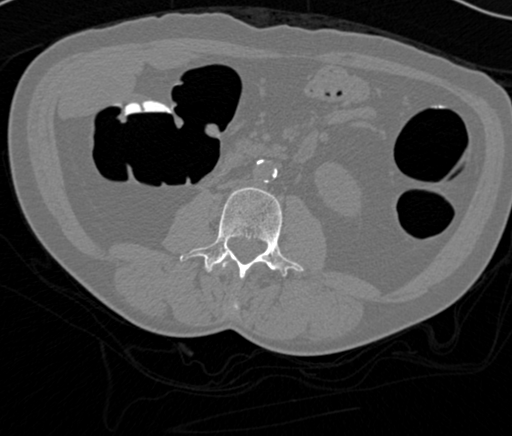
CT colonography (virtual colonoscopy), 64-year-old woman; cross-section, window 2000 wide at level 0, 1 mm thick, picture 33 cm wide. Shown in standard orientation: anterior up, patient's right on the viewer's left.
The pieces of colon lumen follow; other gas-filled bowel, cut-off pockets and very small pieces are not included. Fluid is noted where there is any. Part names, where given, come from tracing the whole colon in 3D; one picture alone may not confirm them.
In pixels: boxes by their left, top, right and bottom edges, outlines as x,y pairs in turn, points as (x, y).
Position: prone (face down), as the fluid layers on the anterior side.
Level: about 4 cm above the top of the iliac crests. 3 separate pieces of colon lumen.
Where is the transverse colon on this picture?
On the patient's left, (l=394, t=109, r=467, b=181), 4.0 cm wide.
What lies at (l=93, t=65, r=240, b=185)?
Hepatic flexure running into the ascending colon, 3.8 cm wide, 5% of it is fluid, tagged (1020 HU), up to 10 mm deep, fluid at (l=125, t=101, r=170, b=115).
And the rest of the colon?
Descending colon, on the patient's left, (l=397, t=190, r=453, b=237), 2.9 cm wide.